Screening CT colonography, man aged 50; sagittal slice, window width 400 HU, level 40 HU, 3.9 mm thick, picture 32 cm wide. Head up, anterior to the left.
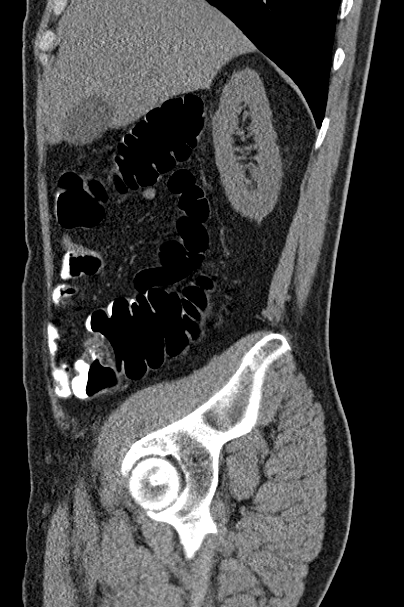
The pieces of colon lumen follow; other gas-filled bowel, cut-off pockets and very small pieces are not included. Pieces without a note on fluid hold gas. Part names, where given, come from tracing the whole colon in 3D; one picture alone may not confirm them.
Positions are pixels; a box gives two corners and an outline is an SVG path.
The fluid lies against the front wall of the bowel, so the patient is prone.
The plane lies 8 cm right of the midline. The open lumen of the colon shows in 7 places.
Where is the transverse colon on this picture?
Outline M66 175L75 176L80 183L83 193L102 211L101 217L95 223L65 226L60 221L58 213L59 198L56 196L57 194H65L74 188L72 185L60 183Z, 2.6 cm wide, a trace of fluid; x1=92 y1=184 x2=103 y2=195, 0.5 cm wide; transverse colon running into the hepatic flexure, outline M188 95L201 103L200 127L192 139L195 143L193 146L187 140L183 142L189 154L179 160L175 150L170 148L167 151L173 160L170 168L161 171L151 161L149 166L157 174L155 179L149 184H141L137 174L131 172L135 186L129 185L118 161L126 160L120 152L121 145L130 147L126 136L138 140L140 137L133 130L142 122L148 124L147 116L152 111L160 110L169 100L180 99L184 105Z, 3.2 cm wide.
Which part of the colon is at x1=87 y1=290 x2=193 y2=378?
Cecum, 3.2 cm wide, a little fluid, contrast-tagged, about 720 HU, up to 5 mm deep, fluid at x1=108 y1=301 x2=114 y2=313 and x1=87 y1=317 x2=92 y2=329.
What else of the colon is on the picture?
Colonic loop, outline M77 359L89 362L87 364L90 368L94 366L96 360L100 366L109 371L112 375L110 379L106 381L103 380L98 389L87 394L86 398H79L78 395L72 394V380L78 375V371L74 364Z, 1.9 cm wide, fluid fills about 55%, tagged (540 HU), up to 15 mm deep, fluid at x1=72 y1=359 x2=90 y2=398.
Cecum near the ascending colon, x1=183 y1=300 x2=197 y2=316, 0.6 cm wide.
Cecum near the ascending colon, x1=186 y1=289 x2=204 y2=305, 1.0 cm wide.